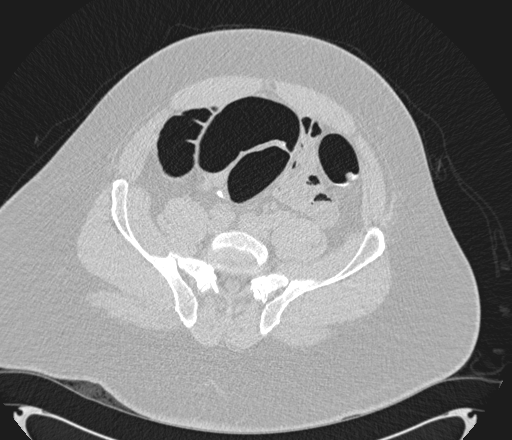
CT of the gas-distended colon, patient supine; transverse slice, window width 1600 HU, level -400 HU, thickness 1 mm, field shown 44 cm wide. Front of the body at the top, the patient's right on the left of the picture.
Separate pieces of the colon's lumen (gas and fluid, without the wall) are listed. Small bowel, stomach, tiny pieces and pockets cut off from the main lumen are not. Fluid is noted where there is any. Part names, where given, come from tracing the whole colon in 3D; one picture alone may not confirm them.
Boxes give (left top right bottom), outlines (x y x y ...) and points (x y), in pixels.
The slice lies about 4 cm below the iliac crests. Colon lumen: 4 pieces.
| Part | Side | Place | Width | Content |
| --- | --- | --- | --- | --- |
| cecum | on the patient's right | outline (195 109 206 109 210 114 205 121 193 118 192 120 201 128 194 139 184 140 194 145 192 166 183 174 171 175 163 168 159 158 160 132 172 117 183 116 184 112) | 2.9 cm | gas |
| sigmoid colon | across the midline | outline (247 97 283 105 296 116 298 135 291 150 286 141 272 138 241 149 222 169 204 169 200 165 200 143 208 127 226 106) | 4.2 cm | gas |
| sigmoid colon near the rectum | near the midline | outline (274 146 289 156 281 171 251 197 242 201 234 201 228 188 232 169 247 154) | 3.1 cm | gas |
| sigmoid-descending junction | on the patient's left | (319 134 358 182) | 2.9 cm | gas, with bright residue at its wall |
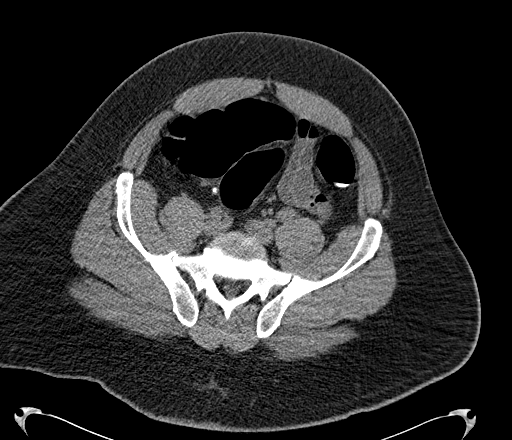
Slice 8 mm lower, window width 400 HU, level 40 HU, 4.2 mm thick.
Colon lumen: 5 pieces.
| Part | Side | Place | Width | Content |
| --- | --- | --- | --- | --- |
| cecum | on the patient's right | (165 140 181 156) | 1.2 cm | gas |
| cecum | on the patient's right | (174 118 189 134) | 1.1 cm | gas |
| sigmoid colon | across the midline | outline (245 100 283 110 292 122 290 135 245 150 216 176 200 175 185 167 183 157 188 138 198 119 214 110 225 114 230 105) | 4.6 cm | gas |
| sigmoid colon near the rectum | near the midline | outline (270 151 280 152 281 158 261 189 245 206 237 208 228 205 222 197 221 190 222 181 227 173 245 156) | 3.0 cm | gas |
| sigmoid-descending junction | on the patient's left | (317 137 353 182) | 2.7 cm | gas-filled; some tagged residue lies along the wall |
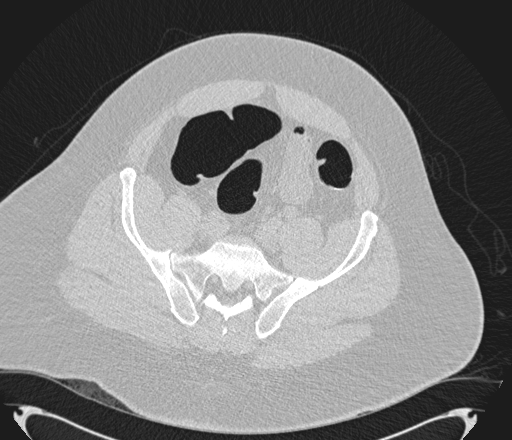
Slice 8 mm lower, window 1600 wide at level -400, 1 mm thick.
The open lumen of the colon shows in 3 places.
| Part | Side | Place | Width |
| --- | --- | --- | --- |
| sigmoid colon | near the midline | outline (241 105 274 113 280 121 279 130 248 148 216 175 197 173 198 180 192 184 178 180 171 161 187 123 216 111 233 120 233 109) | 5.1 cm |
| rectosigmoid region | near the midline | (217 160 261 213) | 3.0 cm |
| sigmoid-descending junction | on the patient's left | (317 140 351 187) | 2.4 cm |